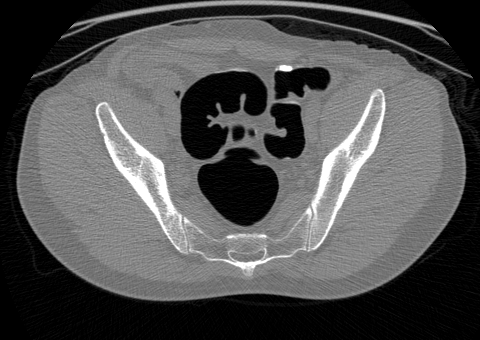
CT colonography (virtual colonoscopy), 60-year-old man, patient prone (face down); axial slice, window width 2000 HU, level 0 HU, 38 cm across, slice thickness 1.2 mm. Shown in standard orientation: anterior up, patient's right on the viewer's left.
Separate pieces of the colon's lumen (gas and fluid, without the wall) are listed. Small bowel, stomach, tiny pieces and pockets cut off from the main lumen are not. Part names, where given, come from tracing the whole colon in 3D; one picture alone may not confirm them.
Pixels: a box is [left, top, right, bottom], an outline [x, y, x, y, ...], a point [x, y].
Height: about 9 cm below the iliac crests. Colon lumen: 5 pieces.
Sigmoid colon, near the midline, at outline [228, 67, 242, 68, 261, 81, 266, 93, 264, 109, 258, 114, 248, 113, 244, 109, 247, 97, 244, 92, 238, 98, 239, 108, 232, 112, 224, 112, 217, 101, 214, 105, 218, 112, 215, 116, 205, 116, 210, 120, 206, 126, 226, 127, 224, 143, 210, 157, 195, 157, 187, 151, 182, 140, 182, 99, 196, 82, 225, 73, 222, 70]: 2.5 cm wide, under 5% fluid, contrast-tagged, about 220 HU, up to 5 mm deep, fluid at [222, 67, 243, 72]. Rectum near the sigmoid colon, near the midline, at [198, 148, 278, 225]: 4.8 cm wide, no fluid. Sigmoid colon, near the midline, at [233, 127, 243, 139]: 0.8 cm wide, filled with gas. Sigmoid colon, on the patient's left, at [264, 104, 304, 157]: 1.8 cm wide, gas-filled; some tagged residue lies along the wall. Sigmoid colon, on the patient's left, at [275, 66, 329, 98]: 1.9 cm wide, about 5% fluid, tagged (1560 HU), up to 5 mm deep, fluid at [279, 66, 293, 71].
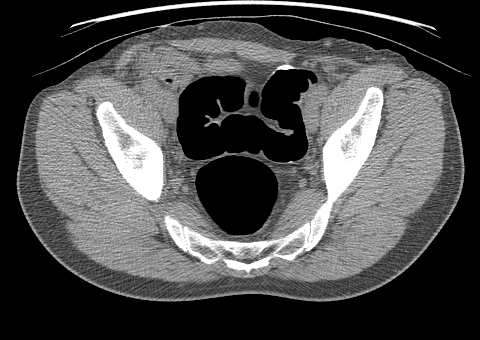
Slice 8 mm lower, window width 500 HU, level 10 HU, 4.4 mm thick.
2 separate pieces of colon lumen.
Sigmoid colon, across the midline, at outline [286, 65, 315, 77, 313, 81, 306, 75, 306, 88, 298, 91, 297, 99, 289, 101, 299, 110, 306, 140, 300, 157, 272, 159, 261, 146, 257, 151, 225, 148, 204, 158, 186, 154, 178, 134, 180, 97, 188, 86, 205, 78, 237, 80, 243, 90, 242, 103, 235, 109, 224, 108, 216, 96, 219, 111, 215, 116, 203, 114, 208, 120, 201, 125, 204, 129, 212, 124, 220, 128, 225, 119, 236, 115, 256, 118, 286, 137, 294, 135, 294, 128, 281, 126, 277, 118, 262, 111, 265, 86]: 2.7 cm wide, under 5% fluid, contrast-tagged, about 940 HU, up to 5 mm deep, fluid at [282, 65, 293, 70]. Rectum near the sigmoid colon, near the midline, at [196, 157, 275, 232]: 5.2 cm wide, filled with gas.
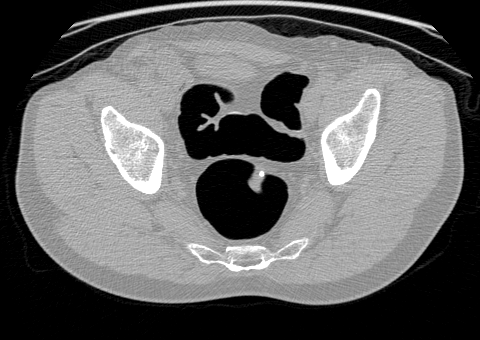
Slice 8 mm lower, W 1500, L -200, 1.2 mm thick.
The open lumen of the colon shows in 3 places.
Sigmoid colon, across the midline, at outline [196, 85, 221, 88, 230, 93, 231, 99, 224, 101, 216, 90, 212, 94, 218, 110, 212, 116, 199, 114, 206, 120, 196, 127, 198, 132, 211, 124, 216, 132, 220, 120, 228, 115, 254, 114, 274, 131, 302, 141, 303, 154, 290, 161, 244, 152, 192, 157, 178, 122, 183, 96]: 3.0 cm wide, gas-filled, no fluid. Rectum, across the midline, at [196, 159, 287, 238]: 4.2 cm wide, gas only. Sigmoid colon, on the patient's left, at outline [284, 73, 305, 76, 308, 79, 301, 89, 298, 101, 292, 104, 298, 112, 300, 124, 298, 129, 289, 128, 282, 120, 266, 115, 261, 107, 261, 97, 265, 86]: 2.5 cm wide, filled with gas.